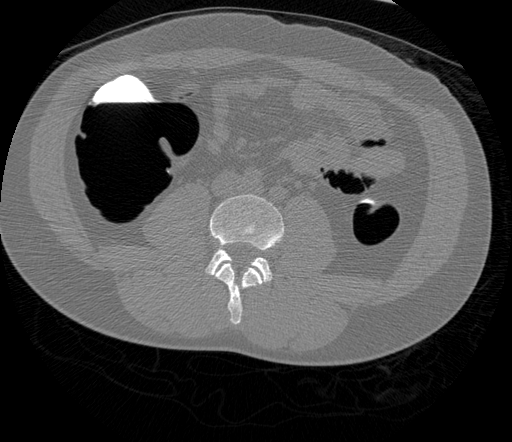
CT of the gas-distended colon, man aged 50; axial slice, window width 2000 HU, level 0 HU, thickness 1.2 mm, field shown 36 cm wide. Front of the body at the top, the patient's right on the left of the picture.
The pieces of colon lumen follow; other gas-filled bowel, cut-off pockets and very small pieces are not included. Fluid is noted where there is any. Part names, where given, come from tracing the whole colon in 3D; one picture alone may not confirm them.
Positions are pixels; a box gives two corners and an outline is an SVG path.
The fluid lies against the front wall of the bowel, so the patient is prone (face down).
The slice lies about 2 cm above the top of the iliac crests. The open lumen of the colon shows in 2 places.
1. Stretch from the ascending colon to the cecum, on the patient's right: outline M126 74L142 82L161 103H178L190 109L198 131L192 146L181 154L174 152L165 136L158 138L157 144L170 165L164 170L171 178L136 216L116 222L106 218L88 197L75 141L77 136L83 140L87 137L81 125L95 92Z; 5.8 cm wide; about 10% fluid, contrast-tagged, about 1840 HU, up to 24 mm deep, fluid at x1=92 y1=74 x2=160 y2=107.
2. Descending colon, on the patient's left: x1=354 y1=198 x2=398 y2=244; 2.1 cm wide; 5% of it is fluid, tagged bright, near 840 HU, up to 4 mm deep, fluid at x1=360 y1=198 x2=374 y2=203.